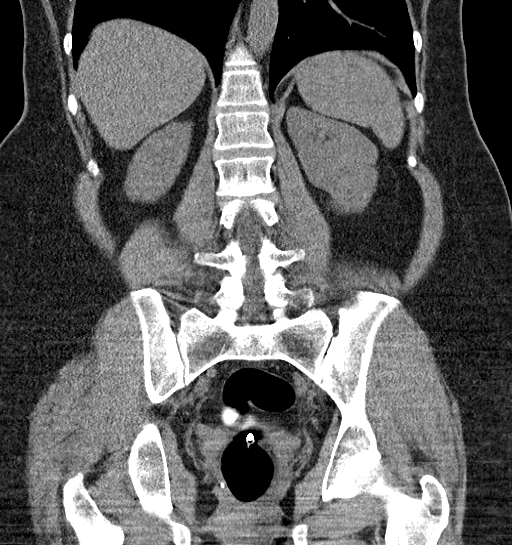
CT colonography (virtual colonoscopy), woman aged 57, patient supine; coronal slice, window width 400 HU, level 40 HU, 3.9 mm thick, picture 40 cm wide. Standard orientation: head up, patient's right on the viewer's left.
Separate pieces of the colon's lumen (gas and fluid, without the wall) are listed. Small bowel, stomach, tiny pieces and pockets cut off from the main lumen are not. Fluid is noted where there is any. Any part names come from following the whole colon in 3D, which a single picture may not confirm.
In pixels: boxes by their left, top, right and bottom edges, outlines as x,y pairs in turn, points as (x, y).
Colon lumen: 2 pieces.
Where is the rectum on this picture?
Near the midline, outline (243,434,247,436,244,439,247,459,242,461,246,463,257,461,252,460,254,448,266,457,270,465,270,475,266,487,257,495,245,498,239,497,232,491,224,473,225,455,229,449,242,441,239,438), 2.7 cm wide, gas, with bright residue at its wall.
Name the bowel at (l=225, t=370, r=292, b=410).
Upper rectum or lowest sigmoid colon, 2.5 cm wide.